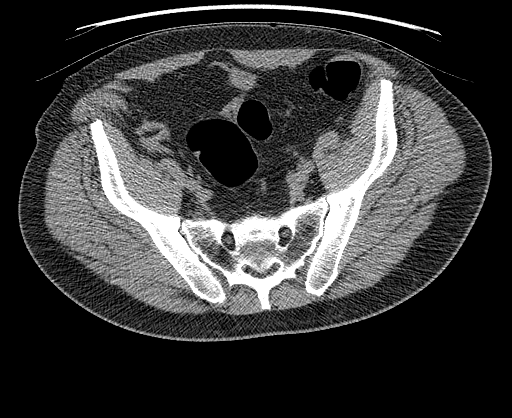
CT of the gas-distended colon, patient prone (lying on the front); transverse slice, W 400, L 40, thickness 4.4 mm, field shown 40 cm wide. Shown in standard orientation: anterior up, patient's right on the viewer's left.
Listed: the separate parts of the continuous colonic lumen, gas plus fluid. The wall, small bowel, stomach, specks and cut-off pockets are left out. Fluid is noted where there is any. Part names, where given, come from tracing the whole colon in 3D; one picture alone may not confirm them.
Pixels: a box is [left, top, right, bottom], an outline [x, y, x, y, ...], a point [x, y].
The slice lies about 8 cm below the top of the iliac crests. The open lumen of the colon shows in 4 places.
Sigmoid colon, near the midline, at [189, 121, 255, 182]: 3.7 cm wide. Sigmoid colon, near the midline, at [238, 101, 270, 138]: 2.1 cm wide. Sigmoid colon, on the patient's left, at [313, 70, 323, 85]: 0.7 cm wide. Junction of the sigmoid and descending colon, on the patient's left, at [328, 55, 358, 99]: 2.2 cm wide, about 10% fluid, not tagged, about 70 HU, up to 6 mm deep, fluid at [336, 55, 353, 62].